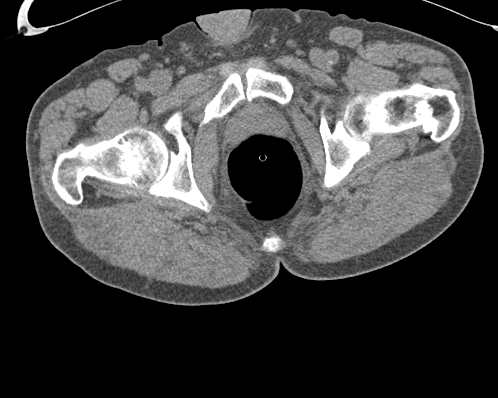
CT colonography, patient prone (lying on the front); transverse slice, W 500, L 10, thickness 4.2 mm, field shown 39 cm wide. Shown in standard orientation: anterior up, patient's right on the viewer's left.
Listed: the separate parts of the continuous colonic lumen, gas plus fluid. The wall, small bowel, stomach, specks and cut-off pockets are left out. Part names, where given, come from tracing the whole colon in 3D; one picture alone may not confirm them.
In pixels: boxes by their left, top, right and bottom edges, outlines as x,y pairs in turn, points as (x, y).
The slice lies about 16 cm below the iliac crests. The open lumen of the colon shows in one place.
1. Rectum: (l=229, t=137, r=300, b=216); 5.0 cm wide; no fluid.